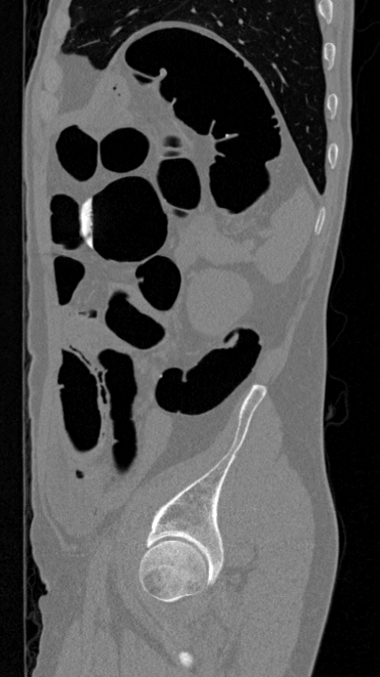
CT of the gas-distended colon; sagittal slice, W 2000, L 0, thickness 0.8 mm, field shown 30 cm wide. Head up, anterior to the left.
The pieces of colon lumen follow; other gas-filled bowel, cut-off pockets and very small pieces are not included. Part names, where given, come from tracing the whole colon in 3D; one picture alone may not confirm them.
Boxes give (left top right bottom), outlines (x y x y ...) and points (x y), in pixels.
Patient prone (lying on the front): fluid settles along the anterior wall.
The plane lies 9 cm left of the midline. The open lumen of the colon shows in 4 places.
1. Colon: (80 176 166 260); 6.0 cm wide; about 10% fluid, tagged (850 HU), up to 11 mm deep, fluid at (80 199 93 246).
2. Colon: outline (172 28 207 37 234 53 255 77 273 110 270 118 277 122 272 126 279 129 280 146 278 154 264 162 267 187 238 212 217 204 210 186 210 167 216 156 226 156 216 149 217 142 239 133 226 132 216 138 212 133 215 119 207 133 197 132 176 116 173 105 177 98 173 96 170 101 162 95 161 81 168 73 164 67 153 76 127 63 126 51 134 42 152 32); 5.7 cm wide; gas-filled, no fluid.
3. Colon: outline (240 329 254 332 260 348 250 371 218 404 193 414 178 409 169 411 159 405 156 388 166 370 179 369 180 380 185 383 187 373 208 353 234 347); 3.4 cm wide; gas-filled, no fluid.
4. Colon: (158 159 199 208); 3.0 cm wide; gas-filled, no fluid.